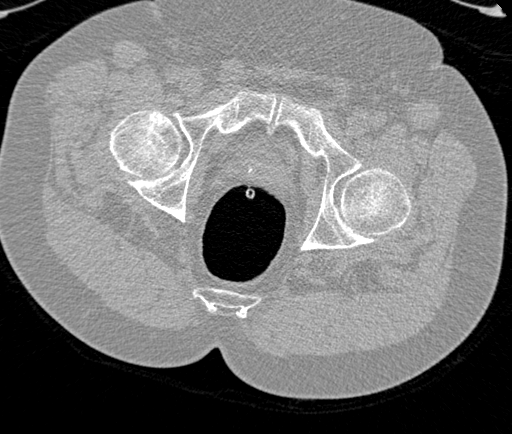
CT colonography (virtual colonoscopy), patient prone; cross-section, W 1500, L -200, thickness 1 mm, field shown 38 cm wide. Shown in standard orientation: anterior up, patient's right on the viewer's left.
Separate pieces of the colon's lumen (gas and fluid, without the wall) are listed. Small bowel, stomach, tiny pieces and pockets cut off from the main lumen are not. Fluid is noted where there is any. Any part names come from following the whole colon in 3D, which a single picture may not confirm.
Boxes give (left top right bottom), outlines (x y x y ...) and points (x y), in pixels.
Level: about 14 cm below the iliac crests. Colon lumen: one piece.
1. Rectum, near the midline: (203 186 284 281); 5.5 cm wide.